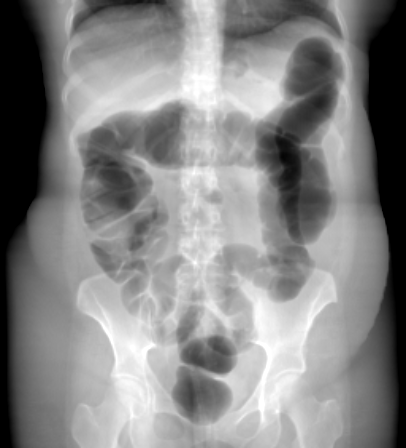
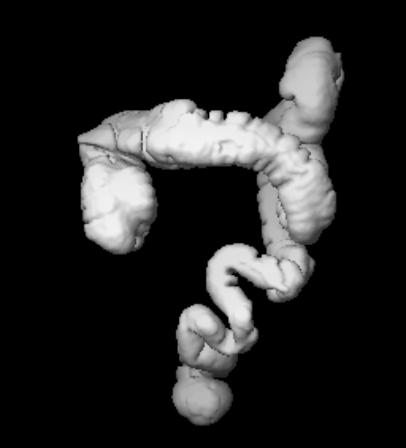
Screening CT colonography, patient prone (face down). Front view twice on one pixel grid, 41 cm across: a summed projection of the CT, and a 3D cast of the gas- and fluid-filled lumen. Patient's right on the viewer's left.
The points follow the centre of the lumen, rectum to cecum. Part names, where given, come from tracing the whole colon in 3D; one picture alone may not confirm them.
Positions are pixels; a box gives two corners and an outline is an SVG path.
Rectum: (x=213, y=415), (x=205, y=392), (x=207, y=364), (x=217, y=359).
Upper rectum or lowest sigmoid colon: (x=217, y=359), (x=210, y=353), (x=190, y=338).
Sigmoid colon: (x=190, y=338), (x=204, y=319), (x=229, y=343), (x=243, y=324), (x=225, y=296), (x=226, y=260), (x=259, y=269).
Junction of the sigmoid and descending colon: (x=259, y=269), (x=287, y=288), (x=298, y=273), (x=296, y=258).
Descending colon: (x=296, y=258), (x=284, y=233), (x=281, y=198), (x=281, y=162), (x=285, y=129), (x=311, y=108), (x=320, y=70).
Left colic (splenic) flexure: (x=320, y=70), (x=310, y=65), (x=307, y=86).
Transverse colon: (x=307, y=86), (x=310, y=118), (x=299, y=150), (x=306, y=185), (x=305, y=222), (x=304, y=217), (x=301, y=178), (x=274, y=151), (x=240, y=135), (x=201, y=134), (x=166, y=134), (x=162, y=135).
Hepatic flexure: (x=162, y=135), (x=132, y=132), (x=107, y=153).
Ascending colon: (x=107, y=153), (x=113, y=184).
Upper cecum or lowest ascending colon: (x=113, y=184), (x=98, y=195).
Cecum: (x=98, y=195), (x=111, y=225).
The colon measures 145 cm along its middle. Gas 1,870 mL, fluid 120 mL. Most fluid lies in the cecum (60 mL). The lumen is widest in the upper cecum or lowest ascending colon (4.2 cm). The splenic flexure is 20 cm and the hepatic flexure 13 cm above the iliac crests.